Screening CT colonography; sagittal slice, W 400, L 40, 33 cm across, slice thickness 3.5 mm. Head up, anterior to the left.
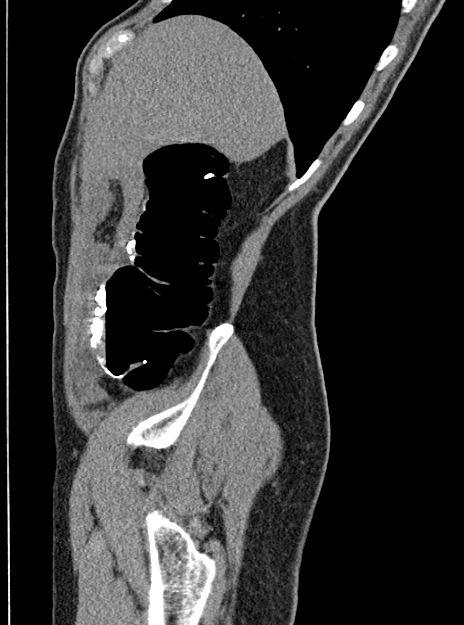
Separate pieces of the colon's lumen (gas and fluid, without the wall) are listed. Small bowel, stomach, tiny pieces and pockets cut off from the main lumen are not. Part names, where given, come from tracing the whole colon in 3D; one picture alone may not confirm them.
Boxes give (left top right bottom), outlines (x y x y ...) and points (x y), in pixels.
Patient prone (face down): fluid settles along the anterior wall.
The plane lies 11 cm right of the midline. One piece of colon lumen.
| Part | Place | Width | Content |
| --- | --- | --- | --- |
| stretch from the hepatic flexure to the cecum | outline (173 146 208 147 214 150 211 159 221 155 225 171 206 172 203 179 221 180 229 202 220 218 205 207 199 211 218 221 203 223 216 230 213 236 197 236 216 247 211 262 195 263 210 266 202 285 209 294 203 317 149 329 181 332 190 344 176 349 155 383 138 386 126 378 148 360 130 361 114 374 99 361 101 347 91 326 102 317 95 313 101 308 96 300 101 285 121 269 128 268 160 298 165 296 143 277 176 287 132 260 127 249 133 235 147 234 135 227 154 190 145 161) | 4.0 cm | fluid fills about 5%, contrast-tagged, about 960 HU, up to 12 mm deep, fluid at (127 235 139 260) and (91 283 107 364) |